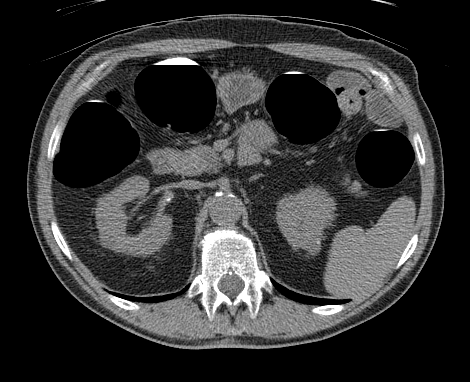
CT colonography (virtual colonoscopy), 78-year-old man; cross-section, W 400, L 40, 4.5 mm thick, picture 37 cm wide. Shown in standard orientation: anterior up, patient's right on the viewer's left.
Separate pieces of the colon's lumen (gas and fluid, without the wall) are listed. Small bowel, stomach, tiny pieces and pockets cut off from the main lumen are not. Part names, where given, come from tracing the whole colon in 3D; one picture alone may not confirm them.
In pixels: boxes by their left, top, right and bottom edges, outlines as x,y pairs in turn, points as (x, y).
The fluid lies against the anterior wall of the bowel, so the patient is prone (face down).
Height: about 13 cm above the top of the iliac crests. The open lumen of the colon shows in 5 places.
1. Loop of colon, on the patient's right: outline (58,157,63,162,66,168,75,176,77,184,70,184,64,182,55,174,54,166); 1.0 cm wide; gas-filled, no fluid.
2. Loop of colon, on the patient's right: (l=61, t=103, r=138, b=176); 4.9 cm wide; gas-filled, no fluid.
3. Loop of colon, on the patient's right: (l=135, t=58, r=214, b=131); 4.9 cm wide; 5% of it is fluid, contrast-tagged, about 1020 HU, up to 7 mm deep, fluid at (l=156, t=58, r=196, b=66).
4. Loop of colon, on the patient's left: (l=266, t=71, r=337, b=141); 4.7 cm wide; no fluid.
5. Loop of colon, on the patient's left: (l=357, t=132, r=413, b=186); 4.0 cm wide; filled with gas.
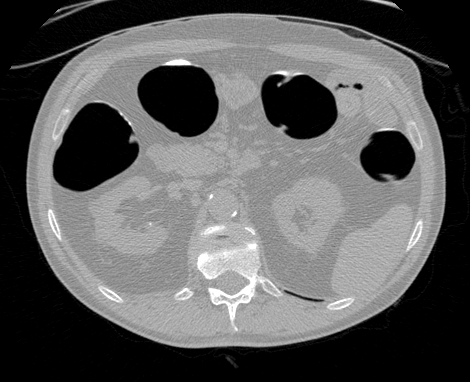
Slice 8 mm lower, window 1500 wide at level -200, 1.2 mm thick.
Colon lumen: 4 pieces.
1. Loop of colon, on the patient's right: (l=53, t=103, r=138, b=190); 5.2 cm wide; gas, with bright residue at its wall.
2. Loop of colon, on the patient's right: (l=138, t=60, r=217, b=136); 5.1 cm wide; fluid fills about 5%, tagged (1040 HU), up to 5 mm deep, fluid at (l=163, t=60, r=193, b=66).
3. Loop of colon, on the patient's left: (l=262, t=71, r=336, b=138); 4.2 cm wide; 5% of it is fluid, contrast-tagged, about 360 HU, up to 6 mm deep, fluid at (l=275, t=71, r=303, b=78).
4. Loop of colon, on the patient's left: (l=361, t=128, r=414, b=180); 3.3 cm wide; gas only.
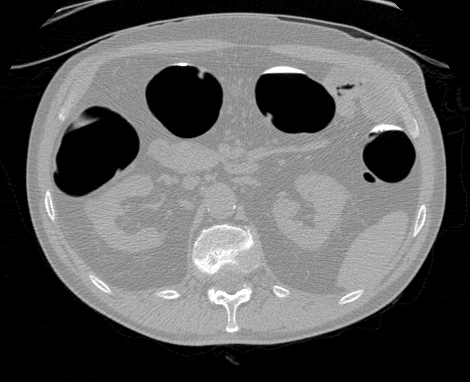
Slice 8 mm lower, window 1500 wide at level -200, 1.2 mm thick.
Colon lumen: 4 pieces.
1. Loop of colon, on the patient's right: (l=54, t=107, r=138, b=195); 4.7 cm wide; filled with gas.
2. Loop of colon, on the patient's right: (l=146, t=62, r=221, b=137); 4.7 cm wide; a little fluid, tagged (590 HU), up to 4 mm deep, fluid at (l=175, t=62, r=189, b=66).
3. Loop of colon, on the patient's left: (l=255, t=67, r=334, b=132); 4.3 cm wide; 5% of it is fluid, tagged (690 HU), up to 5 mm deep, fluid at (l=264, t=67, r=303, b=73).
4. Loop of colon, on the patient's left: (l=363, t=124, r=414, b=181); 3.6 cm wide; fluid fills about 10%, tagged (640 HU), up to 9 mm deep, fluid at (l=371, t=124, r=401, b=135).